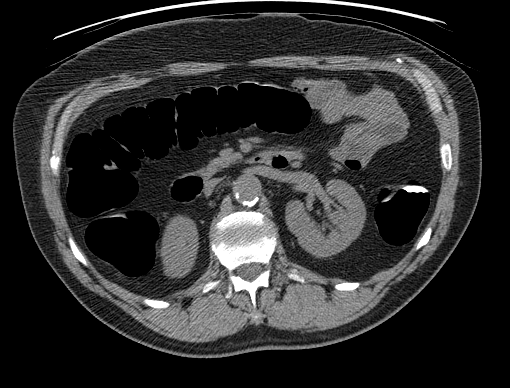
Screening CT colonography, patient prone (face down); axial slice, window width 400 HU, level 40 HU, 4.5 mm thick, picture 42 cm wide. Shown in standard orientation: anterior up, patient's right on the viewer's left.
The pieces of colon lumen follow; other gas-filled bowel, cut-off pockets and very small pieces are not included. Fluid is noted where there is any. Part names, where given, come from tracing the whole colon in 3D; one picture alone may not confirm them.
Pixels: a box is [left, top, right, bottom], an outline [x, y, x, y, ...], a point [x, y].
The slice lies about 10 cm above the iliac crests. The open lumen of the colon shows in 7 places.
Transverse colon near the hepatic flexure, on the patient's right, at outline [81, 135, 87, 135, 104, 155, 107, 161, 100, 163, 104, 171, 127, 174, 134, 180, 136, 191, 131, 199, 87, 215, 75, 213, 70, 208, 70, 173, 78, 171, 80, 167, 69, 165, 67, 159, 74, 141]: 3.6 cm wide. Ascending colon, on the patient's right, at [86, 219, 153, 274]: 3.5 cm wide. Transverse colon, on the patient's right, at outline [99, 131, 103, 132, 110, 140, 115, 142, 124, 152, 136, 159, 136, 165, 131, 167, 125, 167, 117, 164, 117, 162, 106, 152, 94, 138, 94, 134]: 1.1 cm wide. Transverse colon, on the patient's right, at outline [158, 100, 170, 100, 173, 103, 172, 131, 175, 140, 174, 142, 170, 137, 168, 139, 170, 144, 166, 145, 167, 150, 163, 154, 151, 156, 141, 145, 139, 149, 142, 155, 139, 156, 106, 129, 106, 123, 114, 117, 119, 117, 122, 124, 127, 126, 123, 114, 132, 109, 144, 110, 150, 122, 152, 117, 147, 107]: 2.5 cm wide. Ascending colon, on the patient's right, at outline [135, 213, 145, 213, 154, 220, 157, 227, 155, 237, 149, 234, 134, 219, 131, 215]: 1.1 cm wide. Transverse colon, across the midline, at outline [243, 84, 301, 97, 309, 110, 306, 123, 292, 131, 267, 130, 254, 118, 245, 126, 238, 124, 234, 130, 226, 128, 221, 132, 214, 124, 211, 134, 199, 126, 200, 135, 194, 134, 194, 145, 180, 142, 180, 112, 176, 102, 180, 96, 191, 97, 194, 90, 210, 88, 218, 97, 221, 88, 238, 92]: 3.3 cm wide. Descending colon, on the patient's left, at [376, 190, 428, 243]: 3.2 cm wide, gas-filled; some tagged residue lies along the wall.